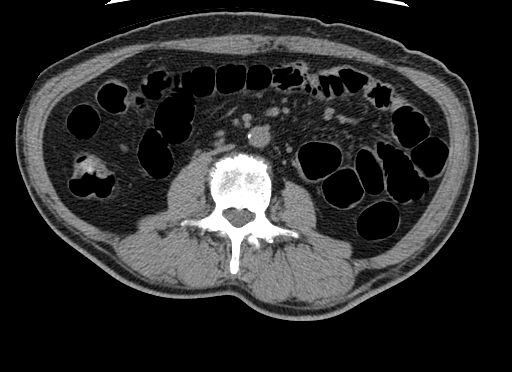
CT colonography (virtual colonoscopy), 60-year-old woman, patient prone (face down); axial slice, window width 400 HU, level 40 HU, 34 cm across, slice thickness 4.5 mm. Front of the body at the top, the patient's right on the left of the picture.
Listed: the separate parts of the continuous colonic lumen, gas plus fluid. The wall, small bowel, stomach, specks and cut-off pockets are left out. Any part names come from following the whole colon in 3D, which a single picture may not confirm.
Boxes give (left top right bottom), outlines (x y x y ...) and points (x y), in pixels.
The slice lies about 5 cm above the iliac crests. 5 separate pieces of colon lumen.
1. Upper cecum or lowest ascending colon, on the patient's right: (70 181 87 194); 0.6 cm wide; gas only.
2. Transverse colon, on the patient's right: (185 69 213 92); 1.4 cm wide; gas only.
3. Transverse colon, near the midline: (218 66 243 91); 1.5 cm wide; filled with gas.
4. Transverse colon, near the midline: (248 67 269 86); 1.3 cm wide; gas-filled, no fluid.
5. Descending colon, on the patient's left: (358 203 397 237); 2.1 cm wide; gas-filled, no fluid.
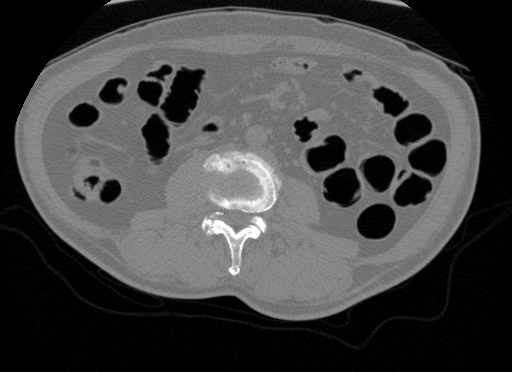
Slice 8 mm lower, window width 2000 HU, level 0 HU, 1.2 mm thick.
2 separate pieces of colon lumen.
1. Upper cecum or lowest ascending colon, on the patient's right: (101 181 119 201); 1.0 cm wide; filled with gas.
2. Descending colon, on the patient's left: (358 204 394 238); 2.1 cm wide; gas-filled, no fluid.
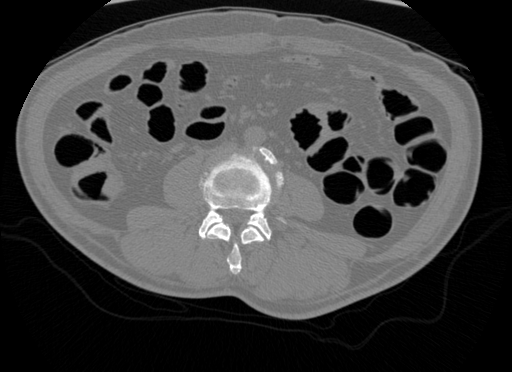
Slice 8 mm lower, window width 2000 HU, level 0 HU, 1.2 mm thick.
The open lumen of the colon shows in 3 places.
1. Cecum, on the patient's right: (55 135 92 165); 1.9 cm wide; gas-filled, no fluid.
2. Upper cecum or lowest ascending colon, on the patient's right: outline (97 173 104 173 105 177 99 191 99 195 104 198 101 197 96 199 89 196 81 188 79 182 82 179); 1.2 cm wide; no fluid.
3. Descending colon, on the patient's left: (354 206 390 236); 1.9 cm wide; no fluid.